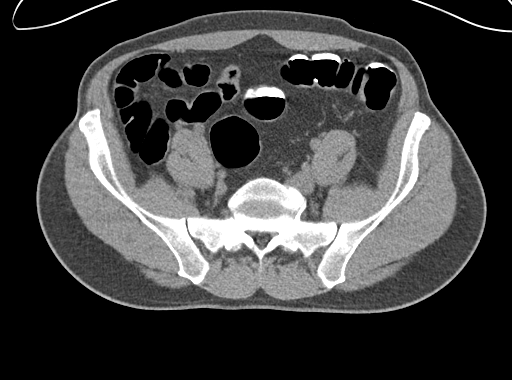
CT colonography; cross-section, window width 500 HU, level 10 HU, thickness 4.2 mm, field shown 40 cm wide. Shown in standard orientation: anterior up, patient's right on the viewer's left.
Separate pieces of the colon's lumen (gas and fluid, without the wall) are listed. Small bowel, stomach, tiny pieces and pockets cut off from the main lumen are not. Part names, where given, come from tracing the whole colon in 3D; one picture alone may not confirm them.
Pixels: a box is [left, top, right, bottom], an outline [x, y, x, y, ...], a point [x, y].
The fluid lies against the anterior wall of the bowel, so the patient is prone (face down).
Level: about 4 cm below the iliac crests. Colon lumen: 6 pieces.
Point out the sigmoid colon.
Near the midline, [211, 117, 258, 166], 3.4 cm wide, filled with gas; near the midline, [249, 89, 283, 118], 2.1 cm wide, fluid fills about 30%, contrast-tagged, about 990 HU, up to 9 mm deep, fluid at [256, 89, 283, 99]; on the patient's left, [282, 54, 339, 85], 1.9 cm wide, fluid fills about 20%, tagged bright, near 1120 HU, up to 7 mm deep, fluid at [290, 54, 339, 62]; on the patient's left, [336, 63, 352, 85], 0.9 cm wide, filled with gas; on the patient's left, [353, 73, 360, 90], 0.4 cm wide, gas-filled, no fluid; on the patient's left, [366, 63, 394, 108], 1.8 cm wide, fluid fills about 5%, contrast-tagged, about 1080 HU, up to 6 mm deep, fluid at [371, 63, 384, 70].